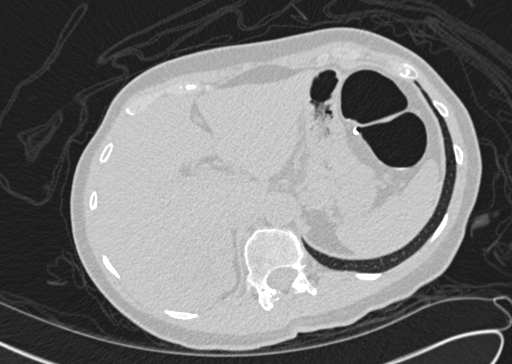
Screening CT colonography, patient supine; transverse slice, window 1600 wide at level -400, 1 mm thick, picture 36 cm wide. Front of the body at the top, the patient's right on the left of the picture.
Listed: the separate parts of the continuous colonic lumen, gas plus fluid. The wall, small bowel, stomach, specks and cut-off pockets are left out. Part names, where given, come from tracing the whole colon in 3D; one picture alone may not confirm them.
Boxes give (left top right bottom), outlines (x y x y ...) and points (x y), in pixels.
Height: about 15 cm above the iliac crests. Colon lumen: 2 pieces.
Left colic (splenic) flexure, on the patient's left, at (341 70 406 122): 3.5 cm wide, gas only. Descending colon near the left colic (splenic) flexure, on the patient's left, at (357 113 425 166): 3.4 cm wide, gas-filled; some tagged residue lies along the wall.
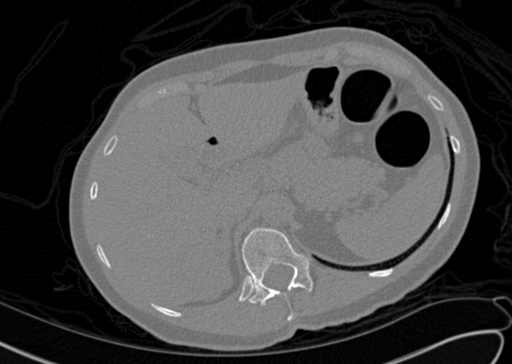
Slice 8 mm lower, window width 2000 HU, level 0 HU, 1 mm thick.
2 separate pieces of colon lumen.
Left colic (splenic) flexure, on the patient's left, at (341 70 389 121): 2.9 cm wide, no fluid. Descending colon near the left colic (splenic) flexure, on the patient's left, at (376 111 429 166): 3.5 cm wide, no fluid.
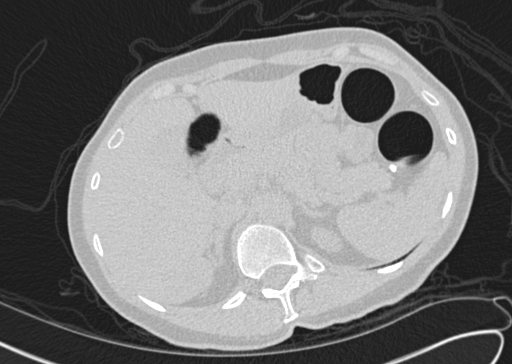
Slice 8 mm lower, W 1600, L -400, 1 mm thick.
Colon lumen: 3 pieces.
Hepatic flexure, on the patient's right, at (188 115 219 150): 1.8 cm wide, gas-filled, no fluid. Transverse colon near the left colic (splenic) flexure, on the patient's left, at (342 69 393 121): 3.5 cm wide, gas only. Descending colon near the left colic (splenic) flexure, on the patient's left, at (379 112 432 160): 3.1 cm wide, no fluid.